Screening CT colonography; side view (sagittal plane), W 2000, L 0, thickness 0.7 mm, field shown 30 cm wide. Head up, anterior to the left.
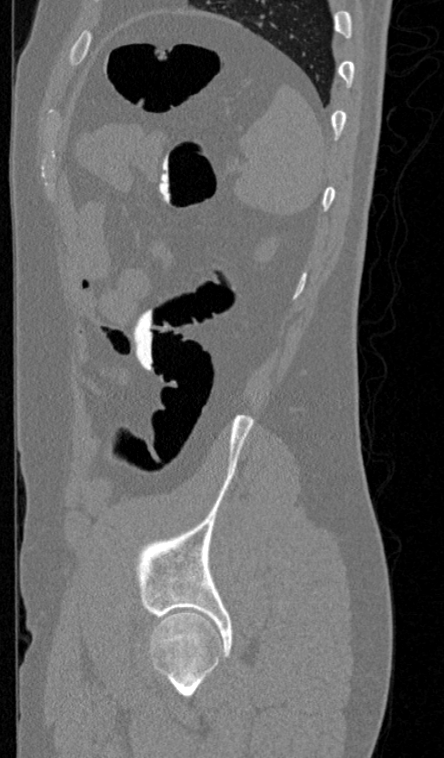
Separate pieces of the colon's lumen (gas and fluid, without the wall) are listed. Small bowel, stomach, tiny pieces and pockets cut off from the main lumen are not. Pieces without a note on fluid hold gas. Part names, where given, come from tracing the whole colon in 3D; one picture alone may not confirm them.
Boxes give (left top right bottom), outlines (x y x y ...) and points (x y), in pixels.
Position: prone (face down), as the fluid layers on the anterior side.
The plane lies 10 cm left of the midline. 4 separate pieces of colon lumen.
Splenic flexure running into the transverse colon at (104 44 219 112): 3.4 cm wide, almost all gas. Descending colon near the sigmoid colon at outline (138 327 149 327 158 333 172 331 174 336 180 334 183 343 192 340 208 353 213 372 205 404 190 432 176 455 156 469 142 468 115 450 122 432 128 433 142 440 152 460 161 463 154 446 152 419 156 412 166 408 161 398 163 388 178 387 175 379 166 381 162 373 142 366 134 338): 2.8 cm wide, fluid fills about 10%, tagged (970 HU), up to 14 mm deep, fluid at (134 327 154 370). Descending colon at outline (222 281 233 294 233 301 225 310 212 311 211 317 205 317 201 321 191 316 191 321 180 325 172 325 165 319 161 321 162 325 137 324 141 315 149 309 154 311 180 296 194 294 207 282 218 286): 1.9 cm wide, fluid fills about 10%, tagged bright, near 980 HU, up to 11 mm deep, fluid at (137 309 153 324). Descending colon at (159 143 215 206): 3.4 cm wide, fluid fills about 15%, tagged bright, near 810 HU, up to 9 mm deep, fluid at (159 154 171 202).